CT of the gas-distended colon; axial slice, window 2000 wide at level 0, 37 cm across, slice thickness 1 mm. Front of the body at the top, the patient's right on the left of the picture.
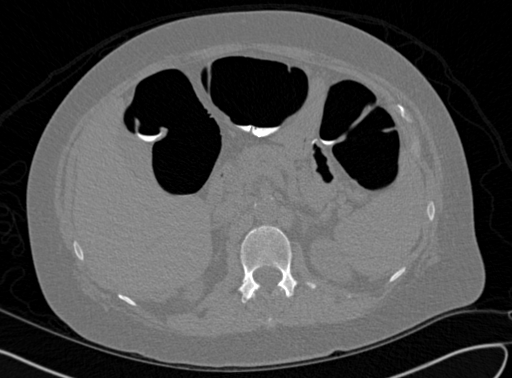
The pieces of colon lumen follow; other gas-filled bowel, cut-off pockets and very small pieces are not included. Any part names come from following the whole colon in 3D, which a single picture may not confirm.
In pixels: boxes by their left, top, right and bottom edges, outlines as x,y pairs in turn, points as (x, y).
Position: supine (lying on the back), as the fluid layers on the back side.
Level: about 11 cm above the top of the iliac crests. The open lumen of the colon shows in 3 places.
1. Hepatic flexure running into the ascending colon, on the patient's right: outline (170,69,187,78,208,117,218,126,220,136,219,152,207,178,190,193,170,192,156,178,153,146,167,135,168,128,161,125,158,137,143,140,124,121,138,84); 4.3 cm wide; a little fluid, tagged bright, near 930 HU, up to 7 mm deep, fluid at (l=134, t=132, r=158, b=140).
2. Transverse colon, near the midline: (l=210, t=57, r=307, b=136); 5.1 cm wide; about 5% fluid, contrast-tagged, about 1040 HU, up to 9 mm deep, fluid at (l=237, t=124, r=278, b=136).
3. Splenic flexure, on the patient's left: outline (346,80,361,84,375,97,348,129,379,107,394,124,380,130,397,133,396,174,389,183,377,188,361,185,334,155,333,146,347,138,347,131,333,139,320,136,329,90); 3.9 cm wide; gas, with bright residue at its wall.
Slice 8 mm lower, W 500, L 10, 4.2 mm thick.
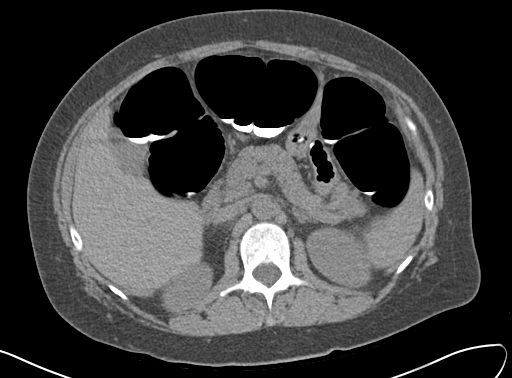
Colon lumen: 4 pieces.
1. Hepatic flexure running into the ascending colon, on the patient's right: outline (165,68,177,69,184,75,192,97,202,109,193,121,198,123,208,117,214,124,211,129,217,129,222,138,219,164,199,190,184,189,149,160,152,144,174,138,179,128,144,142,127,139,122,130,121,107,130,91,151,73); 4.1 cm wide; a little fluid, tagged (770 HU), fluid at (l=127, t=131, r=161, b=142).
2. Transverse colon, across the midline: (l=196, t=56, r=315, b=137); 4.3 cm wide; about 5% fluid, tagged (1000 HU), fluid at (l=223, t=117, r=284, b=137).
3. Splenic flexure, on the patient's left: (l=321, t=78, r=384, b=138); 3.6 cm wide; filled with gas.
4. Descending colon near the splenic flexure, on the patient's left: (l=335, t=125, r=407, b=203); 4.0 cm wide; gas, with bright residue at its wall.
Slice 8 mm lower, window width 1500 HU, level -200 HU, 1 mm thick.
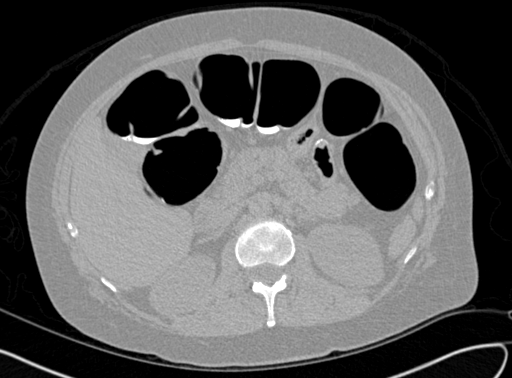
The open lumen of the colon shows in 6 places.
1. Transverse colon running into the hepatic flexure, on the patient's right: outline (154,70,180,82,187,94,189,101,176,119,191,107,197,119,157,135,155,140,147,143,123,139,108,126,109,109,134,80); 4.2 cm wide; about 5% fluid, contrast-tagged, about 880 HU, up to 8 mm deep, fluid at (l=121, t=133, r=156, b=143).
2. Hepatic flexure running into the ascending colon, on the patient's right: (l=143, t=128, r=221, b=204); 4.0 cm wide; gas only.
3. Transverse colon, on the patient's right: (l=200, t=55, r=259, b=127); 3.5 cm wide; 5% of it is fluid, tagged (980 HU), up to 9 mm deep, fluid at (l=218, t=116, r=249, b=127).
4. Transverse colon, near the midline: (l=257, t=60, r=319, b=133); 4.1 cm wide; fluid fills about 5%, tagged bright, near 990 HU, up to 7 mm deep, fluid at (l=257, t=124, r=287, b=133).
5. Transverse colon near the splenic flexure, on the patient's left: (l=323, t=78, r=379, b=135); 3.7 cm wide; filled with gas.
6. Descending colon near the splenic flexure, on the patient's left: (l=344, t=123, r=415, b=210); 4.5 cm wide; gas only.